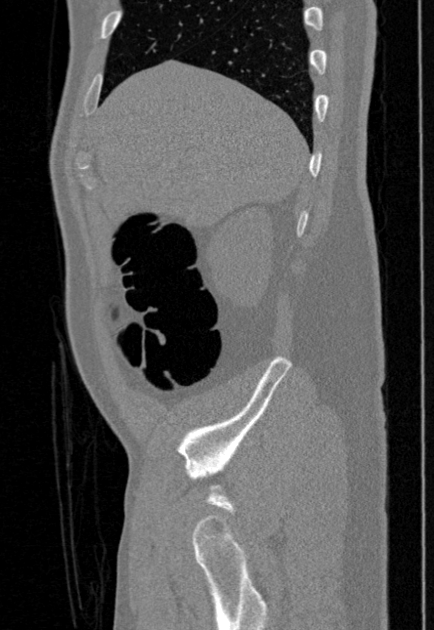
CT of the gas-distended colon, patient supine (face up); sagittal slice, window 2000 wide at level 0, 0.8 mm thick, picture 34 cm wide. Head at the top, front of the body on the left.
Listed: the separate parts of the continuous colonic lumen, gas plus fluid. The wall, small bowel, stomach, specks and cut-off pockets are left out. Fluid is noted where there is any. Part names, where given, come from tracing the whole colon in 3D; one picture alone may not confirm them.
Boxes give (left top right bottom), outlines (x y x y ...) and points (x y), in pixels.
The plane lies 10 cm right of the midline. Colon lumen: 2 pieces.
1. Ascending colon near the hepatic flexure: outline (147 213 156 218 146 224 158 224 151 234 171 223 189 233 196 256 185 268 196 268 198 289 207 290 216 305 216 321 208 329 217 330 220 340 205 376 185 385 165 369 171 386 166 389 144 371 146 331 162 346 167 340 145 324 146 314 158 308 129 304 126 293 136 289 125 287 123 277 135 274 121 269 131 257 118 264 112 255 121 225); 4.4 cm wide.
2. Ascending colon near the cecum: (118 324 141 366); 1.6 cm wide.